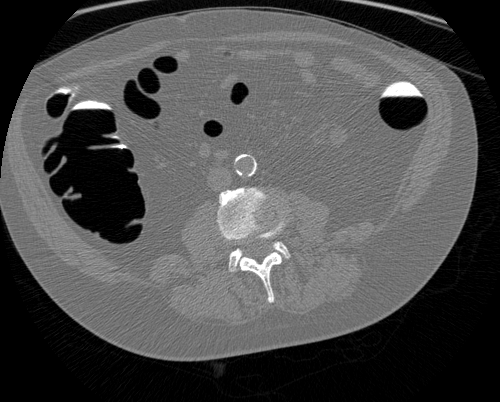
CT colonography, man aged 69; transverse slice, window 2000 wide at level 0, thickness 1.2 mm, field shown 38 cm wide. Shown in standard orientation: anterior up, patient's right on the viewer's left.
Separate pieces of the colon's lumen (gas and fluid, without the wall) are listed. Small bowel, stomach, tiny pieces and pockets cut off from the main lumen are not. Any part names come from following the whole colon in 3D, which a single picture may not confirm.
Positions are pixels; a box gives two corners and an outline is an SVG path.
Position: prone (face down), as the fluid layers on the front side.
Height: about 2 cm above the top of the iliac crests. The open lumen of the colon shows in 2 places.
Ascending colon, on the patient's right, at outline M86 100L109 106L115 130L100 135L118 141L90 144L86 148L111 150L112 146L123 144L133 159L126 170L137 177L144 211L141 217L124 225L141 226L136 237L127 242L108 240L69 215L63 200L71 202L82 194L72 193L74 187L70 185L60 195L50 184V178L67 162L66 155L49 172L44 167L58 142L54 141L46 152L43 149L63 132L74 106Z: 4.5 cm wide, about 5% fluid, contrast-tagged, about 1610 HU, up to 8 mm deep, fluid at x1=74 y1=100 x2=110 y2=110 and x1=112 y1=144 x2=126 y2=150. Descending colon, on the patient's left, at x1=379 y1=82 x2=426 y2=128: 3.3 cm wide, about 30% fluid, tagged bright, near 1170 HU, up to 14 mm deep, fluid at x1=382 y1=82 x2=422 y2=99.